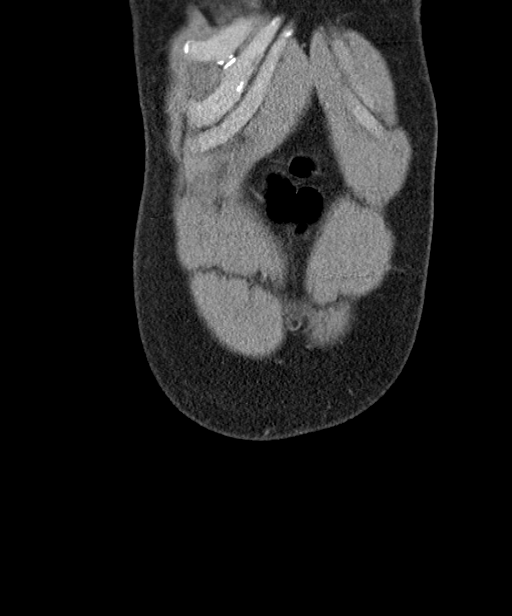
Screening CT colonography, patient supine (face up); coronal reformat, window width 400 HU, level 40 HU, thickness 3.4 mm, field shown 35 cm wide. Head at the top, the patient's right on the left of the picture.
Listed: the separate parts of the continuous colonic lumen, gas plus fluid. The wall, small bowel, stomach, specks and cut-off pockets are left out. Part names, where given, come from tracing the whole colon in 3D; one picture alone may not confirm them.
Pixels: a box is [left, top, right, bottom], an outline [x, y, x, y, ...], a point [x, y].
Colon lumen: one piece.
1. Transverse colon, on the patient's left: [289, 190, 316, 211]; 1.3 cm wide; no fluid.